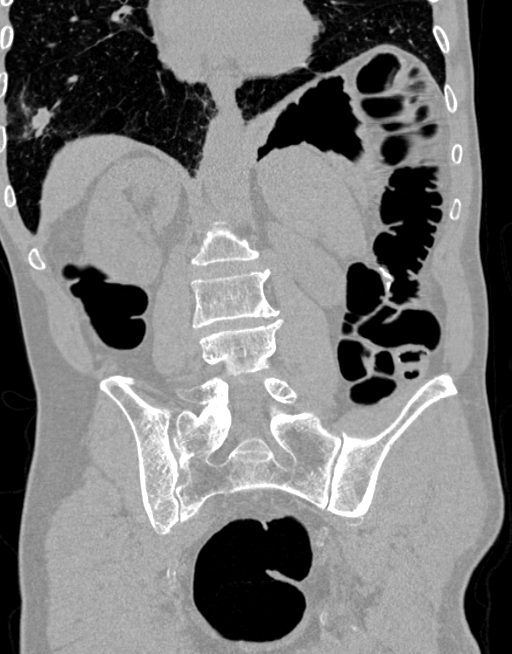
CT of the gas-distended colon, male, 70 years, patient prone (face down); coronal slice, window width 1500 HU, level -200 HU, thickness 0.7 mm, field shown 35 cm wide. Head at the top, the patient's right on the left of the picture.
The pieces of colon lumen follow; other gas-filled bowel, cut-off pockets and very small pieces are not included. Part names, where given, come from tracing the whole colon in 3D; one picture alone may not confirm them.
Pixels: a box is [left, top, right, bottom], an outline [x, y, x, y, ...], a point [x, y].
7 separate pieces of colon lumen.
1. Ascending colon near the right colic (hepatic) flexure, on the patient's right: outline [67, 266, 78, 270, 96, 269, 105, 277, 102, 280, 105, 283, 132, 285, 144, 292, 147, 302, 144, 310, 129, 317, 141, 319, 144, 324, 139, 343, 132, 348, 115, 348, 103, 341, 81, 298, 71, 290, 81, 278, 66, 276]; 3.1 cm wide; no fluid.
2. Rectum near the sigmoid colon, across the midline: [194, 517, 311, 641]; 5.2 cm wide; no fluid.
3. Left colic (splenic) flexure, on the patient's left: outline [380, 54, 389, 54, 395, 57, 398, 63, 398, 68, 394, 66, 390, 70, 381, 90, 370, 91, 369, 93, 360, 91, 357, 84, 357, 77, 360, 71, 367, 66, 373, 58]; 1.8 cm wide; gas only.
4. Left colic (splenic) flexure, on the patient's left: [362, 98, 400, 117]; 1.3 cm wide; filled with gas.
5. Descending colon, on the patient's left: outline [423, 166, 435, 168, 434, 178, 428, 180, 435, 186, 425, 186, 424, 190, 439, 194, 440, 204, 430, 207, 439, 209, 441, 214, 438, 221, 426, 220, 435, 229, 429, 233, 433, 237, 431, 246, 422, 246, 427, 250, 424, 259, 416, 257, 421, 266, 416, 273, 410, 268, 405, 270, 407, 279, 417, 283, 415, 296, 398, 303, 390, 300, 395, 277, 384, 263, 378, 262, 373, 248, 379, 234, 395, 236, 397, 233, 390, 228, 402, 225, 403, 220, 386, 224, 381, 217, 381, 201, 386, 187, 395, 190, 389, 184, 395, 170]; 2.6 cm wide; gas, with bright residue at its wall.
6. Descending colon, on the patient's left: [382, 136, 406, 164]; 1.5 cm wide; gas-filled, no fluid.
7. Descending colon, on the patient's left: [400, 352, 419, 361]; 0.7 cm wide; no fluid.